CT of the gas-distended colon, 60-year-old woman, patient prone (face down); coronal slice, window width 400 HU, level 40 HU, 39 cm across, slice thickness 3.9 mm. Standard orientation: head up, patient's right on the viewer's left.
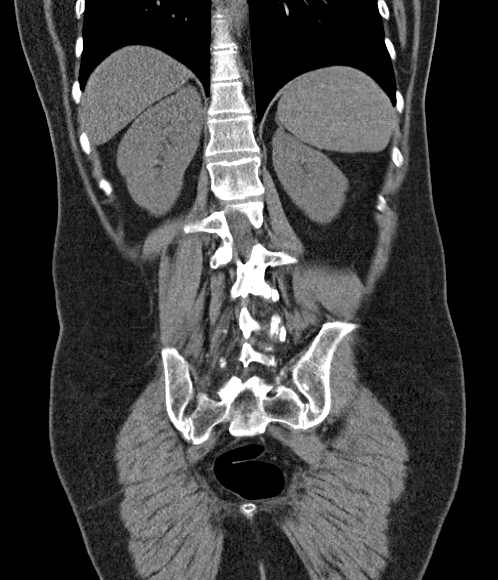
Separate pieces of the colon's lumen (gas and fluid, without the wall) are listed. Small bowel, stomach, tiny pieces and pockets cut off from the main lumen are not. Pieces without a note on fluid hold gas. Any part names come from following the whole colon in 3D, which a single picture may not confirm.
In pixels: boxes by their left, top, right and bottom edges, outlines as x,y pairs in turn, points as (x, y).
One piece of colon lumen.
Rectum near the sigmoid colon, near the midline, at (l=217, t=447, r=281, b=497): 2.8 cm wide.